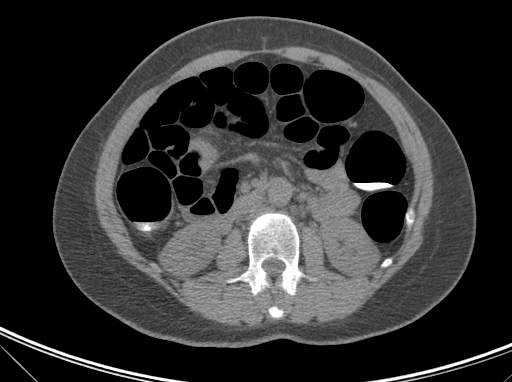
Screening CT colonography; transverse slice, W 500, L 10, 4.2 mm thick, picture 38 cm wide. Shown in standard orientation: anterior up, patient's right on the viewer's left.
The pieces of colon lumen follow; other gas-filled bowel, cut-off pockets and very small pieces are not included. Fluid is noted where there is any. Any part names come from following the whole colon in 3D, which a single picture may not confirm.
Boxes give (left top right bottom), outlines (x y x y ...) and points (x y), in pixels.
Position: supine, as the fluid layers on the back side.
The slice lies about 8 cm above the top of the iliac crests. Colon lumen: 4 pieces.
Ascending colon, on the patient's right, at (118 168 169 227): 3.7 cm wide, about 5% fluid, not tagged, about 90 HU, up to 7 mm deep, fluid at (133 219 158 227). Transverse colon, on the patient's left, at (306 72 362 121): 3.5 cm wide. Transverse colon, on the patient's left, at (347 136 404 189): 3.8 cm wide, fluid fills about 10%, tagged bright, near 610 HU, up to 7 mm deep, fluid at (354 181 393 189). Descending colon, on the patient's left, at (363 193 405 240): 2.9 cm wide.